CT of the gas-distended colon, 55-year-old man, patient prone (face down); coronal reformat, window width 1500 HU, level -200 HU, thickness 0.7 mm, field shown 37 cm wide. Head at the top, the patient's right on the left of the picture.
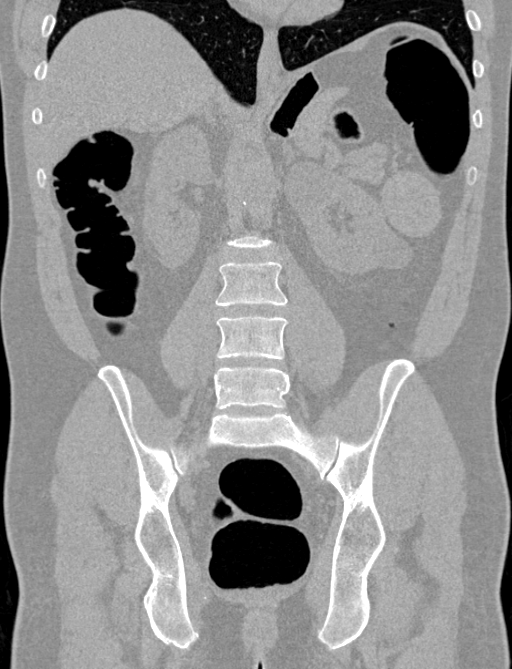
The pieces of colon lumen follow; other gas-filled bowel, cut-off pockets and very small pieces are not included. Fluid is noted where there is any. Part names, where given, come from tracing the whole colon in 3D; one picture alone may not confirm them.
Boxes give (left top right bottom), outlines (x y x y ...) and points (x y), in pixels.
Colon lumen: 5 pieces.
Hepatic flexure running into the ascending colon, on the patient's right, at outline (105 131 132 148 124 186 113 190 103 177 87 179 89 187 110 198 104 206 117 209 115 216 128 228 119 234 133 241 125 267 135 274 136 285 132 309 124 316 103 315 94 307 103 289 88 283 77 266 78 254 92 250 76 244 77 235 91 228 72 226 67 216 75 207 60 204 60 187 54 185 60 180 54 169 72 148 84 140 96 143 94 134): 3.0 cm wide. Rectum, across the midline, at (209 521 309 587): 4.6 cm wide. Rectum, near the midline, at (214 501 230 517): 0.9 cm wide. Upper rectum or lowest sigmoid colon, near the midline, at (219 459 301 518): 4.1 cm wide. Descending colon running into the splenic flexure, on the patient's left, at (385 40 468 173): 5.1 cm wide.